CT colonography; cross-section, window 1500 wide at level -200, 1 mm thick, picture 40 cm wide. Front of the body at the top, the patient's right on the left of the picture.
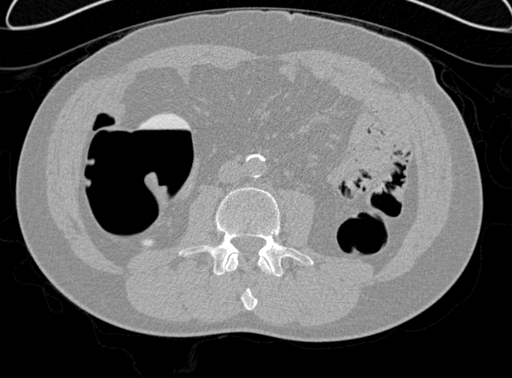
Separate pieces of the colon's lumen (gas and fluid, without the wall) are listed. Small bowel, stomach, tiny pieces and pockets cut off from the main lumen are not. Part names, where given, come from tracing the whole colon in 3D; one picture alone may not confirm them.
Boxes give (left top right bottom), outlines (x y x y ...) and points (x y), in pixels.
The fluid lies against the front wall of the bowel, so the patient is prone.
The slice lies about 4 cm above the top of the iliac crests. 2 separate pieces of colon lumen.
Cecum near the ascending colon, on the patient's right, at (85 114 192 234): 4.6 cm wide, fluid fills about 5%, tagged bright, near 310 HU, up to 13 mm deep, fluid at (138 114 188 130). Descending colon, on the patient's left, at (337 213 386 253): 2.7 cm wide, gas-filled, no fluid.